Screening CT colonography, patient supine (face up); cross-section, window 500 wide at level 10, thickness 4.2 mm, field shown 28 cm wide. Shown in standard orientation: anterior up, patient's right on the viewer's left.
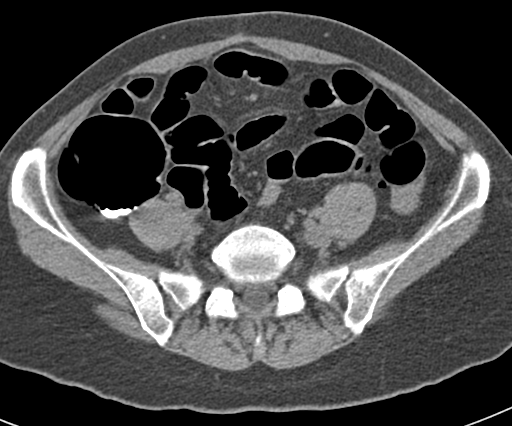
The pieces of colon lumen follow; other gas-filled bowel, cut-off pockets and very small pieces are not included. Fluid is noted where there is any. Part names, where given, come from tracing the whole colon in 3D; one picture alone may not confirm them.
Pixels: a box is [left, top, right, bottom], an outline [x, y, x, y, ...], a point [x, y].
The slice lies about 3 cm below the top of the iliac crests. The open lumen of the colon shows in 2 places.
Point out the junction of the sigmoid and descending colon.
On the patient's left, [297, 142, 352, 174], 1.6 cm wide.
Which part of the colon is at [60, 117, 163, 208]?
Cecum, 4.3 cm wide, gas, with bright residue at its wall.